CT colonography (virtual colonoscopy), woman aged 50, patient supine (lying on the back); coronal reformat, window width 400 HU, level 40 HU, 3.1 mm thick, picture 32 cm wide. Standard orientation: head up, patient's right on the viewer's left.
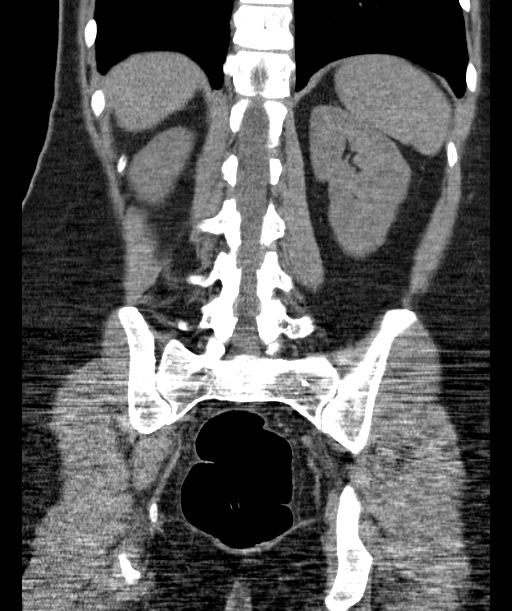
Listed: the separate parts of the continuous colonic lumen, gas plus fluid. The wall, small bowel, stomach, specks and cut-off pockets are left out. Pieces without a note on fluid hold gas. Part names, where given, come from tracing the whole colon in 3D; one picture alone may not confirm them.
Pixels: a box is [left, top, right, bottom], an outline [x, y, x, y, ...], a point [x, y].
One piece of colon lumen.
1. Rectum, near the midline: [182, 412, 291, 546]; 5.0 cm wide.